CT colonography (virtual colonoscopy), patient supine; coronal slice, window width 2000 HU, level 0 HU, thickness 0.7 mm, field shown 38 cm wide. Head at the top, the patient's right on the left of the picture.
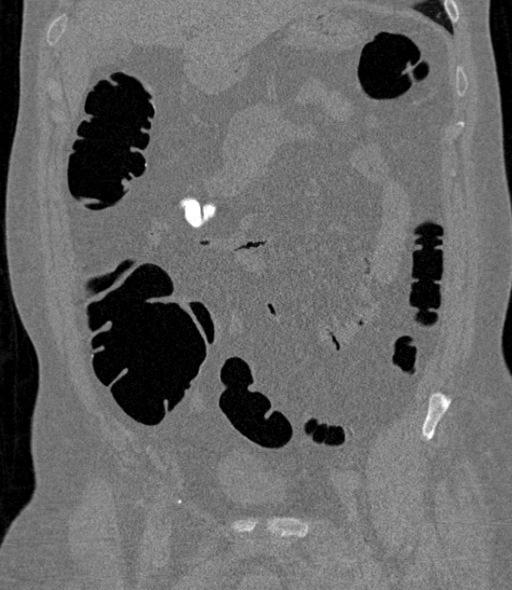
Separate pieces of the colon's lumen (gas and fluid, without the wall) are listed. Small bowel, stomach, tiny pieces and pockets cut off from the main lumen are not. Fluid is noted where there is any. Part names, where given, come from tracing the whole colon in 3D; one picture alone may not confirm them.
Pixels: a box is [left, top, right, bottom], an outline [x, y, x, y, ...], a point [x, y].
10 separate pieces of colon lumen.
| Part | Side | Place | Width | Content |
| --- | --- | --- | --- | --- |
| ascending colon near the right colic (hepatic) flexure | on the patient's right | outline [118, 72, 133, 78, 150, 96, 147, 100, 153, 113, 146, 118, 149, 127, 139, 128, 147, 134, 147, 144, 142, 149, 129, 147, 130, 152, 142, 156, 144, 168, 137, 176, 130, 170, 129, 179, 121, 178, 123, 194, 119, 199, 101, 208, 90, 208, 89, 205, 102, 202, 97, 197, 76, 197, 71, 193, 70, 155, 76, 151, 74, 143, 85, 138, 78, 134, 79, 126, 83, 121, 89, 123, 95, 115, 85, 110, 89, 93, 100, 81, 117, 86, 119, 83, 111, 76] | 4.1 cm | gas |
| cecum near the ascending colon | on the patient's right | outline [144, 264, 159, 267, 172, 288, 168, 295, 144, 301, 178, 305, 200, 334, 205, 354, 173, 407, 168, 409, 169, 400, 162, 400, 164, 413, 154, 424, 134, 419, 111, 391, 128, 372, 127, 367, 107, 385, 96, 374, 93, 359, 105, 346, 93, 347, 92, 341, 97, 334, 109, 331, 113, 323, 108, 319, 92, 330, 88, 313, 90, 304, 119, 288] | 5.9 cm | gas |
| ascending colon near the cecum | on the patient's right | outline [125, 261, 131, 263, 127, 268, 116, 275, 117, 276, 109, 286, 96, 292, 93, 290, 94, 289, 92, 287, 89, 286, 92, 283, 90, 282, 92, 280, 108, 276, 111, 273, 113, 273, 120, 264] | 0.9 cm | gas |
| transverse colon | on the patient's right | outline [187, 198, 196, 201, 201, 206, 207, 204, 213, 205, 215, 207, 213, 215, 208, 217, 200, 226, 194, 226, 187, 220, 185, 216, 185, 210, 182, 206, 182, 202] | 1.5 cm | fluid-filled, almost no gas, tagged (1150 HU) |
| sigmoid colon near the rectum | near the midline | outline [234, 357, 245, 362, 249, 370, 252, 381, 246, 386, 247, 391, 259, 393, 269, 402, 270, 406, 263, 414, 264, 420, 268, 420, 276, 411, 288, 422, 291, 434, 282, 446, 266, 447, 250, 439, 234, 426, 220, 407, 221, 395, 228, 387, 221, 379, 221, 371, 226, 361] | 2.7 cm | gas |
| sigmoid colon | on the patient's left | outline [311, 420, 314, 420, 318, 426, 324, 425, 327, 428, 330, 426, 340, 427, 342, 429, 343, 440, 339, 443, 325, 442, 325, 438, 321, 441, 317, 441, 313, 438, 313, 434, 315, 431, 313, 430, 312, 432, 307, 433, 306, 430, 306, 424] | 1.3 cm | gas |
| splenic flexure running into the transverse colon | on the patient's left | [358, 32, 419, 98] | 3.2 cm | gas |
| junction of the sigmoid and descending colon | on the patient's left | [393, 337, 415, 371] | 1.4 cm | gas |
| descending colon | on the patient's left | [410, 223, 442, 324] | 2.0 cm | gas |
| splenic flexure | on the patient's left | [414, 63, 427, 79] | 0.9 cm | gas |